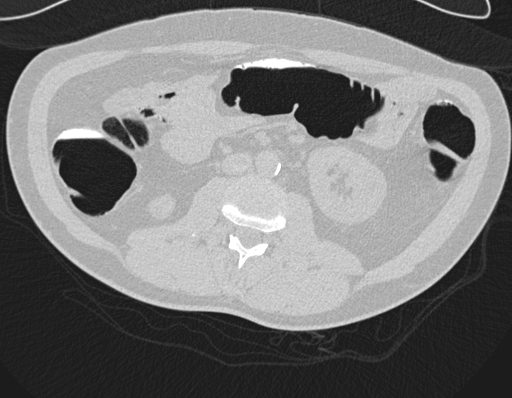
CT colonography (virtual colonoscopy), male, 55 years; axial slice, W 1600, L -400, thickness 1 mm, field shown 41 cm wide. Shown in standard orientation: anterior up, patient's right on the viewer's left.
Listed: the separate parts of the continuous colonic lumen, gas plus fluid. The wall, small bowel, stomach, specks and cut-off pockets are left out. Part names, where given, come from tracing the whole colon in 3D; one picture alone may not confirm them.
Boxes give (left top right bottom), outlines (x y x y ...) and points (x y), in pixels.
Position: prone (face down), as the fluid layers on the front side.
Level: about 6 cm above the top of the iliac crests. 6 separate pieces of colon lumen.
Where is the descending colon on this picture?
On the patient's left, outline (443 100 452 102 449 105 457 108 472 123 473 147 465 157 439 140 427 139 424 135 423 122 428 109 431 106 438 106 438 102), 3.0 cm wide, a trace of fluid; on the patient's left, outline (432 150 454 161 455 164 448 177 443 179 437 175 437 170 431 161), 1.5 cm wide, filled with gas.
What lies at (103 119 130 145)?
Ascending colon, 0.9 cm wide, filled with gas.
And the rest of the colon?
Ascending colon, on the patient's right, (53 129 135 214), 4.6 cm wide, 10% of it is fluid, tagged (600 HU), up to 10 mm deep, fluid at (59 129 102 140).
Ascending colon, on the patient's right, outline (124 120 126 120 127 122 130 121 137 126 139 125 144 128 146 132 146 140 142 144 138 144 127 128), 1.1 cm wide, gas-filled, no fluid.
Transverse colon, on the patient's left, outline (266 59 306 63 346 78 345 73 352 74 372 84 382 103 364 119 362 127 357 123 348 136 330 138 308 132 295 117 297 102 289 112 265 115 242 110 239 95 232 105 225 102 222 91 231 82 232 71 239 65), 5.0 cm wide, 5% of it is fluid, contrast-tagged, about 620 HU, up to 9 mm deep, fluid at (239 59 310 69).